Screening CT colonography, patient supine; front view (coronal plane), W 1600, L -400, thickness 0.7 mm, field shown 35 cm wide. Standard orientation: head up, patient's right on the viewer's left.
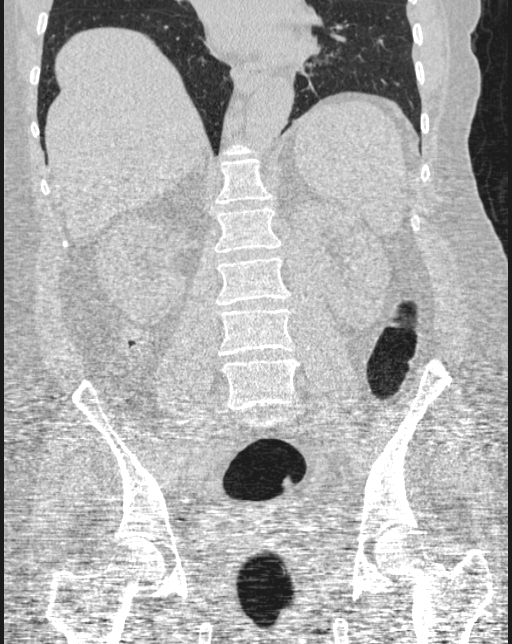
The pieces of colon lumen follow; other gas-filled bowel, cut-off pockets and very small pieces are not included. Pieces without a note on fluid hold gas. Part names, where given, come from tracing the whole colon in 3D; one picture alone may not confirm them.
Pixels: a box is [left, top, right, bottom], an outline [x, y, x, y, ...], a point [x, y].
Colon lumen: 3 pieces.
1. Loop of colon, near the midline: [224, 439, 305, 500]; 3.6 cm wide.
2. Rectum, near the midline: outline [270, 554, 278, 559, 265, 561, 281, 562, 278, 563, 281, 570, 277, 572, 282, 574, 281, 577, 286, 575, 289, 578, 286, 581, 290, 582, 289, 587, 293, 591, 286, 596, 291, 599, 283, 600, 288, 604, 273, 610, 277, 611, 277, 614, 276, 611, 267, 612, 276, 616, 274, 620, 266, 620, 263, 617, 262, 620, 254, 621, 242, 608, 237, 583, 257, 581, 259, 578, 238, 577, 241, 575, 240, 570, 244, 570, 245, 564, 250, 560, 255, 560, 256, 557, 270, 557]; 2.3 cm wide.
3. Loop of colon, on the patient's left: outline [400, 326, 408, 326, 416, 336, 412, 355, 401, 362, 406, 363, 408, 369, 404, 372, 403, 380, 394, 386, 396, 390, 387, 391, 392, 394, 378, 395, 377, 392, 375, 394, 373, 391, 376, 390, 371, 388, 367, 371, 369, 359, 374, 354, 384, 330]; 2.4 cm wide; almost all gas.